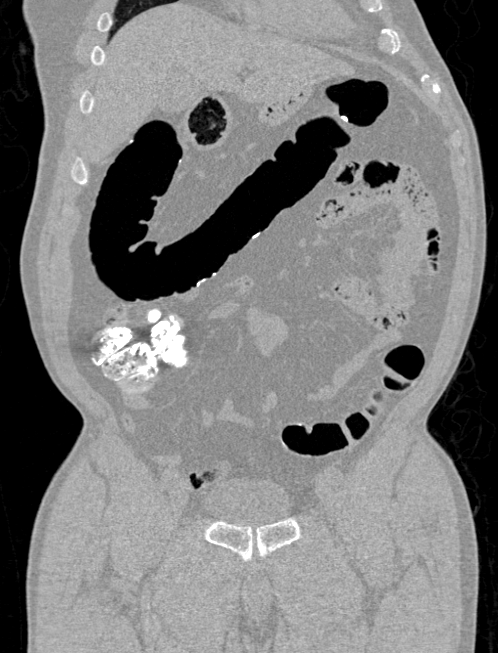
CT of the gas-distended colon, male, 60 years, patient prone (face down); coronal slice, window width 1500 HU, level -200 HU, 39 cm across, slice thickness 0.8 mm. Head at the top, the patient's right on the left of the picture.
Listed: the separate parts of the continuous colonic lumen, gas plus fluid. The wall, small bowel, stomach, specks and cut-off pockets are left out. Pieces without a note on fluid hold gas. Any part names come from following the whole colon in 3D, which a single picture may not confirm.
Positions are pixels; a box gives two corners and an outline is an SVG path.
7 separate pieces of colon lumen.
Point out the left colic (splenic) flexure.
On the patient's left, x1=326 y1=79 x2=387 y2=125, 3.1 cm wide, gas, with bright residue at its wall.
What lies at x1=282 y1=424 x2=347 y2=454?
Sigmoid colon, 2.1 cm wide.
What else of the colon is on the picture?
Transverse colon, across the midline, outline M321 118L331 119L348 141L332 148L334 160L311 189L276 213L267 226L230 253L216 271L183 292L175 290L152 299L126 300L100 278L90 248L93 211L110 166L135 140L141 127L153 121L168 124L181 149L165 191L149 198L156 202L152 215L148 220L137 221L147 226L144 236L127 248L133 253L144 243L153 242L154 254L158 256L165 247L200 227L263 163L275 162L278 147L284 141L294 144L300 127Z, 4.4 cm wide, gas-filled; some tagged residue lies along the wall.
Cecum, on the patient's right, outline M151 309L160 312L159 321L170 315L181 319L177 334L184 337L182 346L186 360L176 365L159 358L151 386L142 391H129L106 376L102 367L94 362L95 338L109 328H127L133 342L151 346L150 331L156 323L147 318Z, 3.7 cm wide, filled with fluid, tagged (920 HU).
Sigmoid colon, on the patient's left, outline M357 412L360 413L368 423L364 432L358 438L352 435L351 430L346 423V420Z, 1.4 cm wide.
Sigmoid colon, on the patient's left, x1=384 y1=378 x2=402 y2=389, 0.7 cm wide.
Junction of the sigmoid and descending colon, on the patient's left, x1=385 y1=346 x2=423 y2=379, 2.3 cm wide.